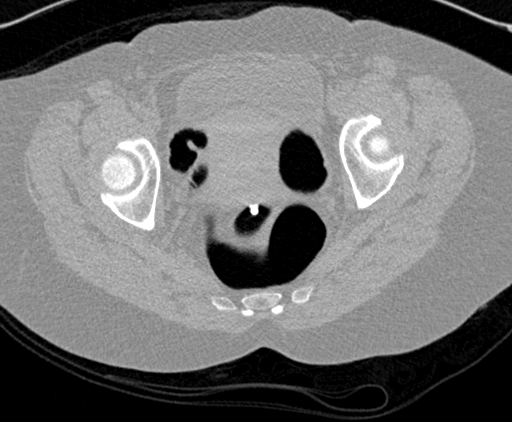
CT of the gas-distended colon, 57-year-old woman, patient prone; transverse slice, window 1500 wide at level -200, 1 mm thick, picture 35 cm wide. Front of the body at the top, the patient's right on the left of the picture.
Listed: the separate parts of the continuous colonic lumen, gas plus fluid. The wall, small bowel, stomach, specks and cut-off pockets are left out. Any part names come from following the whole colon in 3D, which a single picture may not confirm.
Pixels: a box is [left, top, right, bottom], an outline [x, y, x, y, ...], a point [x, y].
The slice lies about 11 cm below the top of the iliac crests. 3 separate pieces of colon lumen.
1. Rectum near the sigmoid colon, across the midline: outline [291, 206, 309, 208, 325, 229, 322, 245, 308, 264, 292, 279, 279, 284, 233, 287, 219, 278, 211, 265, 209, 245, 222, 244, 236, 253, 255, 256, 255, 262, 267, 260, 274, 224]; 3.5 cm wide; no fluid.
2. Rectum, near the midline: outline [259, 206, 266, 208, 268, 210, 267, 214, 253, 229, 243, 230, 242, 232, 240, 231, 238, 229, 240, 228, 236, 224, 236, 219, 246, 208, 248, 208, 250, 214, 249, 216, 255, 217, 259, 214]; 1.1 cm wide; gas-filled; some tagged residue lies along the wall.
3. Sigmoid colon, near the midline: [280, 132, 325, 190]; 2.9 cm wide; gas-filled, no fluid.